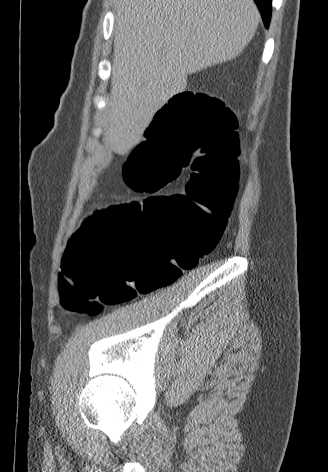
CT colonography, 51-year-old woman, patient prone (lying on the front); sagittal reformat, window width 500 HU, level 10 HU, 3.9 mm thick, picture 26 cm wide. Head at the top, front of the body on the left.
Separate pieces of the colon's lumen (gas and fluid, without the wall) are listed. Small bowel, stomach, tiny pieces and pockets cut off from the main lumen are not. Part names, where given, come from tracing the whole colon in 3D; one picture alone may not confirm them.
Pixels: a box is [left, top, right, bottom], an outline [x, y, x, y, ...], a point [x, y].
The plane lies 9 cm right of the midline. The open lumen of the colon shows in 2 places.
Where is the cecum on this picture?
Outline [60, 276, 69, 287, 76, 290, 82, 295, 86, 303, 95, 303, 98, 305, 98, 310, 95, 312, 90, 312, 87, 309, 76, 310, 63, 306, 61, 303, 62, 297, 59, 287], 1.5 cm wide, gas-filled, no fluid; stretch from the hepatic flexure to the cecum, outline [189, 92, 220, 101, 236, 121, 237, 175, 224, 226, 194, 265, 168, 259, 180, 270, 171, 282, 141, 292, 134, 279, 125, 279, 134, 296, 108, 303, 79, 289, 62, 269, 68, 243, 86, 220, 111, 207, 122, 214, 134, 202, 143, 215, 147, 199, 174, 196, 217, 215, 187, 191, 192, 174, 202, 174, 192, 168, 194, 162, 210, 154, 201, 145, 191, 147, 187, 163, 157, 189, 135, 188, 124, 175, 135, 149, 148, 140, 145, 132, 156, 114, 174, 96], 5.5 cm wide, gas-filled, no fluid.